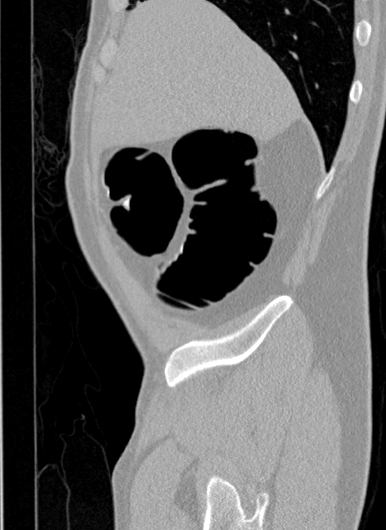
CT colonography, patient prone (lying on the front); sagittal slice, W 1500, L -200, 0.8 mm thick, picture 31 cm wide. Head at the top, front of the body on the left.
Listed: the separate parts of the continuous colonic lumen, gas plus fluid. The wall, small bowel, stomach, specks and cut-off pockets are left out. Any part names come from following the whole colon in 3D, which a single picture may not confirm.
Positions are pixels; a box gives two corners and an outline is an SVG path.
The plane lies 10 cm right of the midline. 3 separate pieces of colon lumen.
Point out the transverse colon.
x1=101 y1=148 x2=182 y2=256, 4.1 cm wide, a little fluid, up to 5 mm deep, fluid at x1=101 y1=173 x2=106 y2=186.
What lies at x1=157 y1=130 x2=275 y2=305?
Hepatic flexure running into the ascending colon, 5.3 cm wide, gas only.
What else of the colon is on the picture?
Upper cecum or lowest ascending colon, x1=160 y1=295 x2=188 y2=307, 0.4 cm wide, no fluid.